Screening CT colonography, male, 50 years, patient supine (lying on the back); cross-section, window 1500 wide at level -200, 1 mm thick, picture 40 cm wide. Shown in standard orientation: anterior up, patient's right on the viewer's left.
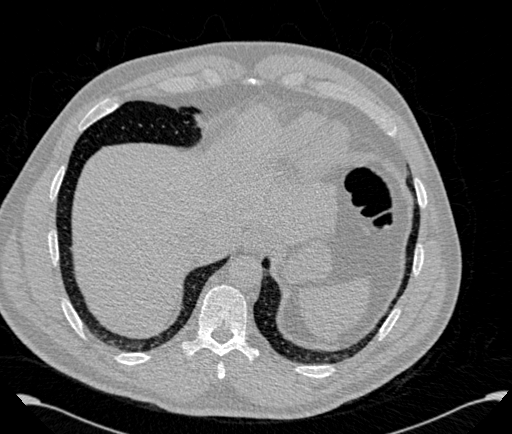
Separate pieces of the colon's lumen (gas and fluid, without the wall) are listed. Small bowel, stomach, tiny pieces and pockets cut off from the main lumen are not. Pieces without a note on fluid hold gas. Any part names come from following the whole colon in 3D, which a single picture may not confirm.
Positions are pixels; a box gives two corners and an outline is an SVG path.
The slice lies about 19 cm above the iliac crests. Colon lumen: 2 pieces.
| Part | Side | Place | Width |
| --- | --- | --- | --- |
| left colic (splenic) flexure | on the patient's left | x1=345 y1=168 x2=390 y2=216 | 2.5 cm |
| left colic (splenic) flexure | on the patient's left | x1=373 y1=214 x2=391 y2=225 | 0.7 cm |
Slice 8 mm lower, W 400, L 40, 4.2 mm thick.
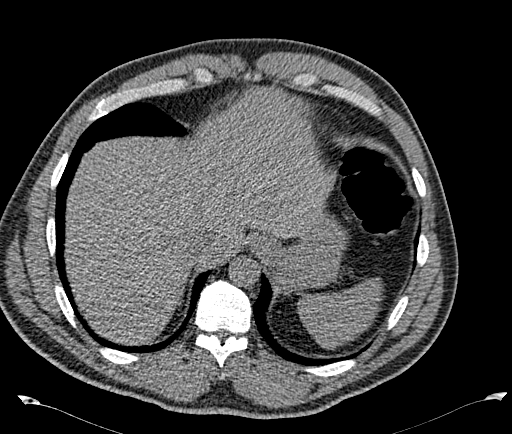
The open lumen of the colon shows in one place.
| Part | Side | Place | Width |
| --- | --- | --- | --- |
| left colic (splenic) flexure | on the patient's left | outline M357 150L378 158L402 186L398 194L406 199L407 204L397 223L387 229L368 230L364 225L365 218L358 216L342 189L346 178L364 172L361 167L341 172L347 160L346 154Z | 3.8 cm |
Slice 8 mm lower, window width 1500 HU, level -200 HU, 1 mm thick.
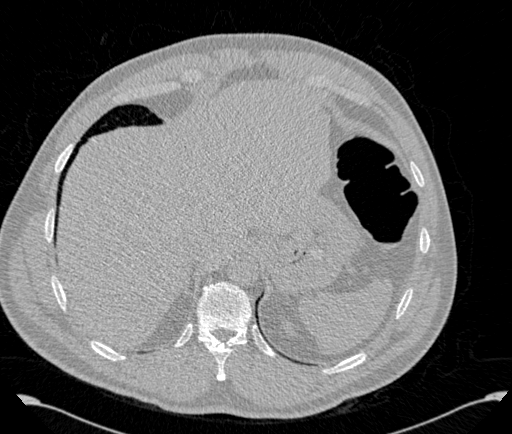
The open lumen of the colon shows in one place.
| Part | Side | Place | Width |
| --- | --- | --- | --- |
| left colic (splenic) flexure running into the transverse colon | on the patient's left | outline M360 137L391 152L393 159L384 168L396 166L409 184L399 195L412 192L416 196L414 210L396 241H379L363 226L344 192L350 180L338 175L339 148Z | 4.1 cm |